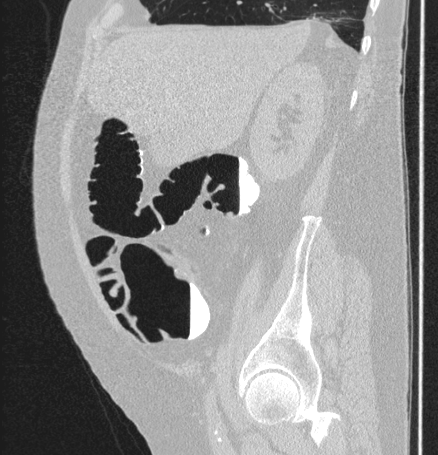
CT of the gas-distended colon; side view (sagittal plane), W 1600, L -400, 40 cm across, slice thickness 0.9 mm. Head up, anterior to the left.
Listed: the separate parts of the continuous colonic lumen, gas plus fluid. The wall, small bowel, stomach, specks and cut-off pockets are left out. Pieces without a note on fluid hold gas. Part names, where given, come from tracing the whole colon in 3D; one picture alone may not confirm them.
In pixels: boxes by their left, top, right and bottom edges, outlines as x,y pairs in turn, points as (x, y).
Position: supine, as the fluid layers on the back side.
The plane lies 8 cm right of the midline. 3 separate pieces of colon lumen.
1. Transverse colon: outline (110,119,126,126,117,135,128,132,132,136,127,138,137,145,139,162,136,165,140,170,135,177,141,180,142,186,133,214,138,217,148,206,160,225,143,236,123,235,100,226,90,210,98,202,90,199,88,189,89,182,97,180,91,178,94,167,101,165,95,163,96,146,104,122); 4.1 cm wide; gas, with bright residue at its wall.
2. Cecum: outline (130,244,149,248,172,269,177,280,192,283,198,290,209,312,207,326,198,335,172,336,158,328,161,339,149,341,138,328,138,317,129,311,131,289,121,267,121,255); 5.1 cm wide; 15% of it is fluid, tagged (1140 HU), up to 21 mm deep, fluid at (l=187, t=283, r=209, b=338).
3. Stretch from the transverse colon to the ascending colon: outline (214,154,240,157,247,163,247,172,259,187,249,210,234,213,218,209,220,203,212,199,213,195,226,186,220,182,209,191,212,177,206,172,191,205,175,222,166,224,153,202,155,197,164,194,160,189,163,181,174,183,170,173,175,168,180,169,185,163,204,157,208,159); 3.0 cm wide; 20% of it is fluid, contrast-tagged, about 1130 HU, up to 22 mm deep, fluid at (l=236, t=157, r=259, b=213).